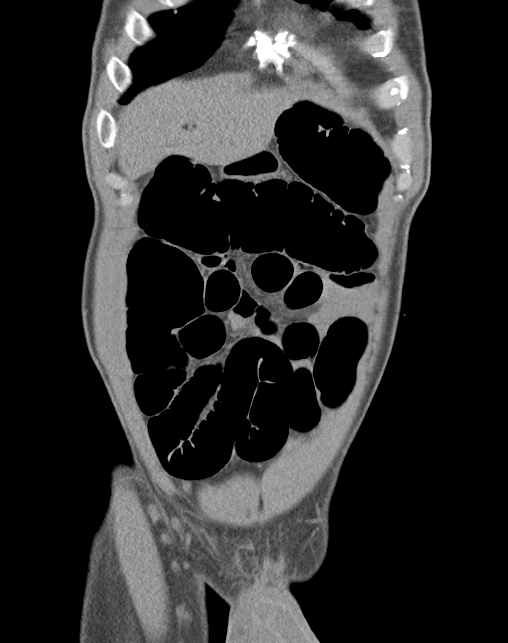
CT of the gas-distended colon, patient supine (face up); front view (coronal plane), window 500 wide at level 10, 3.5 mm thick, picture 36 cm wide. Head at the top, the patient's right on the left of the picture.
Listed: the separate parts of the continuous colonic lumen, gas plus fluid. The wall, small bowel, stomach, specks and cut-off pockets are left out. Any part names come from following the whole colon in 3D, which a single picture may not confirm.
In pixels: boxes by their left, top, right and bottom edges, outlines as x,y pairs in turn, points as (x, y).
4 separate pieces of colon lumen.
1. Cecum, on the patient's right: (l=128, t=245, r=202, b=371); 5.0 cm wide; gas-filled, no fluid.
2. Transverse colon near the right colic (hepatic) flexure, across the midline: outline (185,163,192,170,205,168,209,182,197,195,213,184,210,199,218,204,219,184,226,181,252,184,255,198,258,184,281,181,286,191,291,183,302,184,311,191,311,204,317,195,332,207,330,217,341,213,343,226,347,216,362,223,374,249,372,261,347,272,304,261,284,244,246,251,240,240,232,246,230,229,227,248,206,253,151,235,149,221,139,223,144,192,158,167); 4.0 cm wide; filled with gas.
3. Transverse colon, on the patient's left: outline (301,104,338,119,338,123,328,126,317,122,316,133,324,133,327,139,334,130,346,127,347,135,351,131,362,132,380,152,388,169,375,191,371,210,347,210,303,178,284,158,278,141,281,137,276,133,277,122,288,110); 4.7 cm wide; filled with gas.
4. Sigmoid-descending junction, on the patient's left: (l=314, t=319, r=364, b=404); 2.8 cm wide; filled with gas.